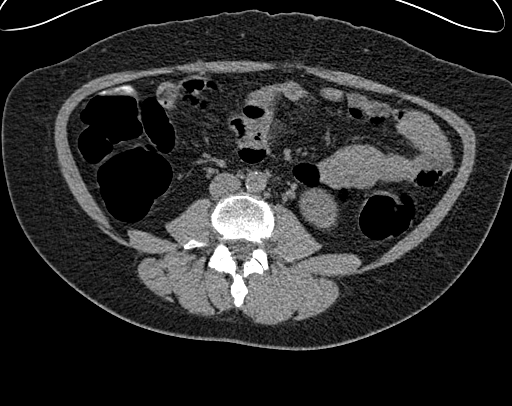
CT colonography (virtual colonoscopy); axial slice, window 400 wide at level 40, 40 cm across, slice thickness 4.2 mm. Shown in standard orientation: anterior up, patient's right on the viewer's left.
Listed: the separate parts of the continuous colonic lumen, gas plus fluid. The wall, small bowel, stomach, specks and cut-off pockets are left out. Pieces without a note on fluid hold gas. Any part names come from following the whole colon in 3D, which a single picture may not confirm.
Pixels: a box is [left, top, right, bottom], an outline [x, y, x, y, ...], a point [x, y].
Patient prone (face down): fluid settles along the front wall.
Level: about 3 cm above the top of the iliac crests. 3 separate pieces of colon lumen.
Transverse colon, on the patient's right, at outline [121, 86, 132, 89, 135, 102, 133, 117, 140, 125, 140, 132, 115, 142, 105, 133, 103, 140, 110, 146, 109, 150, 100, 158, 90, 160, 79, 146, 81, 135, 92, 125, 84, 120, 83, 113, 89, 113, 88, 105, 93, 99, 100, 97, 102, 92]: 3.3 cm wide, about 10% fluid, not tagged, about 80 HU, up to 10 mm deep, fluid at [99, 86, 134, 98]. Ascending colon, on the patient's right, at [98, 149, 171, 219]: 3.9 cm wide. Descending colon, on the patient's left, at [360, 197, 409, 237]: 2.6 cm wide.